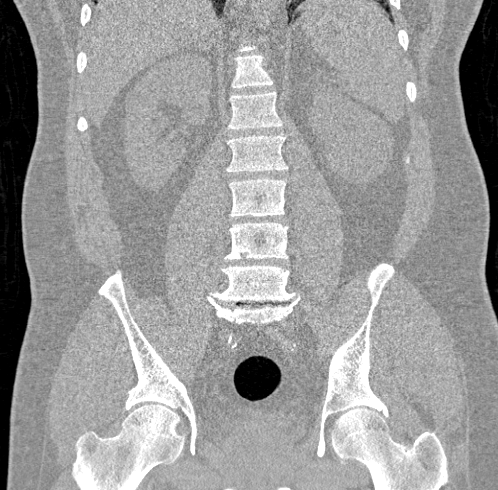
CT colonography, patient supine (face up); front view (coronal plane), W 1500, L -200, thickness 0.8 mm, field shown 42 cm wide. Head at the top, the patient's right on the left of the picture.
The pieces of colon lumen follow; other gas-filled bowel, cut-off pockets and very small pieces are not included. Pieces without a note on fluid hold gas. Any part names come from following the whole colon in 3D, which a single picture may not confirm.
Pixels: a box is [left, top, right, bottom], an outline [x, y, x, y, ...], a point [x, y].
The open lumen of the colon shows in one place.
1. Rectum, near the midline: [234, 356, 280, 400]; 3.4 cm wide.